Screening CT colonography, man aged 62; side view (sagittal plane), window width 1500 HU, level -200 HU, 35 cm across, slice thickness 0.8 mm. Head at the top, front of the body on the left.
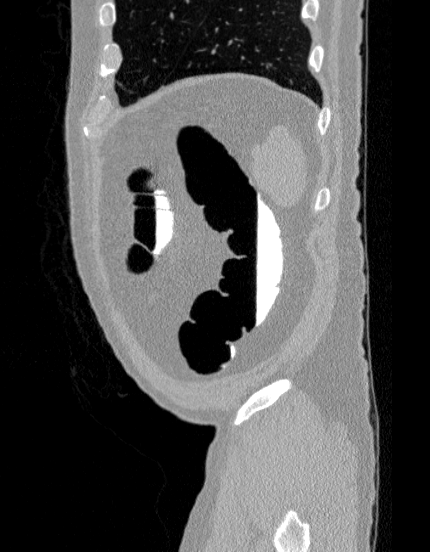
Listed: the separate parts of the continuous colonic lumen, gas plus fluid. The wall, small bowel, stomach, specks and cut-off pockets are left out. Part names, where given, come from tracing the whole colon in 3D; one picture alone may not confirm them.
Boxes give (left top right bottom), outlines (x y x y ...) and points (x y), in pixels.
The fluid lies against the posterior wall of the bowel, so the patient is supine (lying on the back).
The plane lies 13 cm left of the midline. 3 separate pieces of colon lumen.
| Part | Place | Width | Content |
| --- | --- | --- | --- |
| transverse colon | outline (138 170 145 170 148 174 149 173 148 177 147 175 145 180 142 182 142 189 143 190 144 187 145 191 152 191 134 191 130 189 130 184 128 181 129 178 135 171 137 173) | 1.2 cm | no fluid |
| transverse colon | (128 195 173 271) | 3.1 cm | fluid fills about 40%, tagged bright, near 780 HU, up to 21 mm deep, fluid at (149 196 173 256) |
| descending colon | outline (187 126 197 126 219 142 247 183 259 193 278 226 282 254 278 292 264 318 247 331 241 326 240 336 233 341 226 339 229 358 217 370 204 373 193 369 183 354 180 328 184 322 196 322 191 318 191 310 202 293 215 291 221 297 229 296 220 287 225 277 225 261 248 257 230 247 228 238 234 230 214 229 206 219 206 205 197 203 188 191 177 144 180 131) | 4.5 cm | about 20% fluid, tagged bright, near 870 HU, up to 24 mm deep, fluid at (254 193 282 325) |